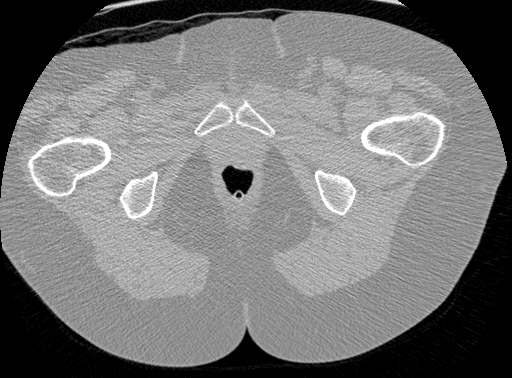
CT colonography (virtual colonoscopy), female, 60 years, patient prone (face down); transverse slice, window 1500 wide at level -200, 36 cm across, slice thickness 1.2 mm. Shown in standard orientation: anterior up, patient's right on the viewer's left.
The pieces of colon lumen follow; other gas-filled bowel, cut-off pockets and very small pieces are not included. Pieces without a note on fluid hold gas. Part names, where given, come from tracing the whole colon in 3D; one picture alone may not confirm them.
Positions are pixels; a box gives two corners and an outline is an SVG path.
Level: about 17 cm below the iliac crests. Colon lumen: one piece.
1. Rectum: outline M231 166L236 171H249L252 175L250 184L244 193L239 188L232 193L227 188L222 173L227 167Z; 1.3 cm wide.
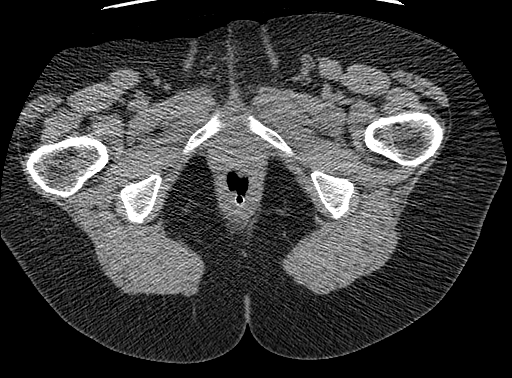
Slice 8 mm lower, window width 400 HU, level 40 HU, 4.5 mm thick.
Colon lumen: one piece.
1. Rectum: x1=229 y1=175 x2=246 y2=193; 0.5 cm wide.